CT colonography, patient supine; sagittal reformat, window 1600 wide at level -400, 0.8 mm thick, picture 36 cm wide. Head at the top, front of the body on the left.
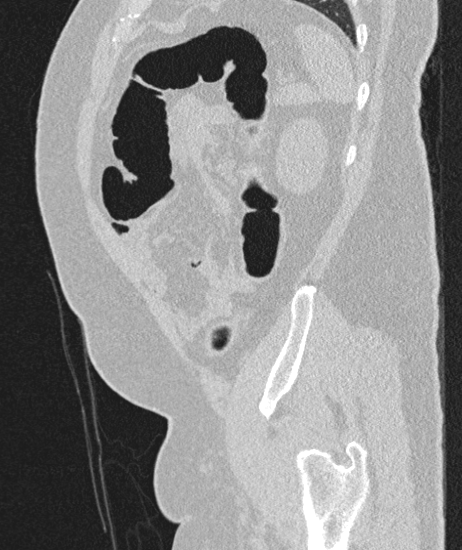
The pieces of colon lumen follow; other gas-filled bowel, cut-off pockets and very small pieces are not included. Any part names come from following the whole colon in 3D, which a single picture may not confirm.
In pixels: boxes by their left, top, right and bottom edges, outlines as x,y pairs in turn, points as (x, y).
The plane lies 11 cm left of the midline. The open lumen of the colon shows in 4 places.
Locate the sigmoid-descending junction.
(l=214, t=332, r=226, b=347), 0.5 cm wide, gas only.
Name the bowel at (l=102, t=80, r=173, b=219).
Transverse colon, 3.9 cm wide, no fluid.
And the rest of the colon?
Stretch from the descending colon to the transverse colon, outline (220,27,249,33,264,52,265,66,260,75,266,87,263,110,258,117,242,117,227,97,226,81,236,69,232,58,225,60,218,79,206,81,198,73,194,83,180,88,161,88,133,73,147,54,186,43), 3.2 cm wide, filled with gas.
Descending colon, (l=242, t=184, r=278, b=276), 2.8 cm wide, gas-filled, no fluid.